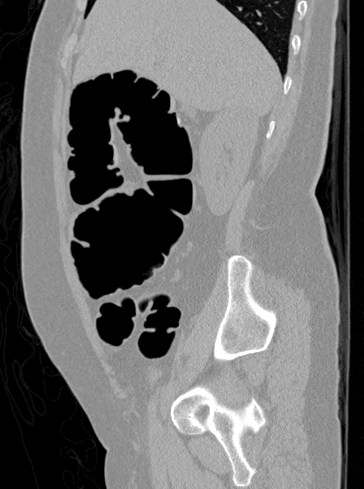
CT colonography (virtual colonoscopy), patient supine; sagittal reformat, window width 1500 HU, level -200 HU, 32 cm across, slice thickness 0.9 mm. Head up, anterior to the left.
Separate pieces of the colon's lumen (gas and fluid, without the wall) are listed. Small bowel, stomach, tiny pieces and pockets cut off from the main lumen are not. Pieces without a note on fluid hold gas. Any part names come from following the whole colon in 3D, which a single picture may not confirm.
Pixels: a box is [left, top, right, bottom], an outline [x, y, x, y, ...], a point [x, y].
The plane lies 7 cm right of the midline. The open lumen of the colon shows in 4 places.
1. Stretch from the transverse colon to the ascending colon: outline [126, 70, 135, 75, 134, 83, 144, 78, 155, 84, 152, 99, 162, 90, 168, 95, 166, 112, 174, 113, 177, 126, 184, 129, 194, 160, 187, 173, 146, 173, 134, 159, 131, 144, 125, 141, 117, 124, 127, 123, 131, 117, 120, 117, 121, 109, 114, 106, 114, 116, 107, 120, 107, 144, 116, 148, 118, 160, 105, 166, 108, 170, 118, 168, 114, 173, 122, 182, 87, 203, 78, 203, 70, 187, 76, 173, 68, 167, 69, 158, 76, 155, 68, 140, 73, 129, 73, 91, 98, 76, 109, 74, 112, 79, 115, 73]; 4.7 cm wide; under 5% fluid, about 110 HU, up to 6 mm deep, fluid at [112, 146, 118, 161].
2. Stretch from the ascending colon to the cecum: outline [181, 178, 194, 183, 195, 201, 184, 214, 169, 209, 181, 220, 182, 230, 167, 253, 160, 253, 162, 263, 153, 265, 139, 284, 92, 297, 80, 279, 71, 250, 72, 241, 83, 248, 90, 247, 88, 241, 75, 236, 76, 219, 87, 209, 98, 211, 104, 199, 118, 193, 131, 197, 141, 188, 153, 197, 149, 181]; 6.7 cm wide; under 5% fluid, not tagged, about 50 HU, up to 4 mm deep, fluid at [192, 183, 195, 203].
3. Sigmoid colon: [97, 299, 134, 345]; 2.8 cm wide.
4. Sigmoid colon: outline [160, 295, 166, 296, 168, 299, 165, 305, 167, 308, 176, 308, 180, 314, 177, 321, 178, 324, 175, 327, 169, 326, 165, 330, 167, 333, 174, 332, 165, 353, 156, 357, 148, 357, 140, 350, 138, 342, 143, 332, 151, 333, 156, 330, 154, 326, 145, 327, 144, 324, 147, 317, 158, 310, 156, 308, 151, 309, 155, 298]; 2.2 cm wide.